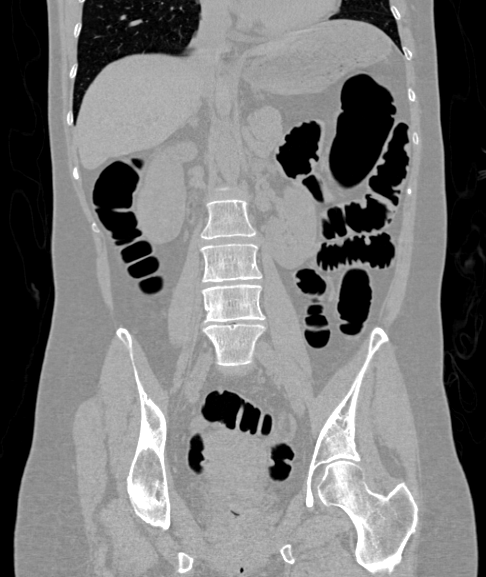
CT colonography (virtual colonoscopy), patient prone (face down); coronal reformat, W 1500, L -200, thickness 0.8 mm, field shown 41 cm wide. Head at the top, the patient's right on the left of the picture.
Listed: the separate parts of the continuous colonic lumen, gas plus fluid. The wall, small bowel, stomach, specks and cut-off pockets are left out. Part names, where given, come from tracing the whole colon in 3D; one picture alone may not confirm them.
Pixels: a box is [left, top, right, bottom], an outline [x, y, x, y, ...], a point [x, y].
The open lumen of the colon shows in 8 places.
1. Colon, on the patient's right: [93, 162, 140, 244]; 3.1 cm wide; no fluid.
2. Colon, on the patient's right: outline [141, 241, 146, 242, 149, 245, 150, 252, 126, 262, 123, 259, 123, 255, 121, 252, 122, 250]; 1.2 cm wide; filled with gas.
3. Colon, on the patient's right: [128, 257, 157, 277]; 1.3 cm wide; gas-filled, no fluid.
4. Colon, on the patient's right: [140, 277, 161, 292]; 1.2 cm wide; no fluid.
5. Colon, near the midline: outline [225, 390, 237, 395, 245, 404, 248, 403, 253, 408, 258, 409, 259, 415, 253, 433, 251, 433, 249, 428, 242, 430, 240, 427, 244, 412, 243, 404, 239, 406, 235, 414, 234, 427, 232, 428, 227, 427, 221, 419, 211, 421, 204, 416, 202, 409, 205, 406, 207, 396, 214, 391, 221, 395]; 2.2 cm wide; no fluid.
6. Colon, on the patient's left: [262, 415, 270, 433]; 0.7 cm wide; gas only.
7. Colon, on the patient's left: [330, 74, 395, 186]; 4.2 cm wide; gas only.
8. Colon, on the patient's left: [338, 269, 370, 334]; 2.6 cm wide; filled with gas.